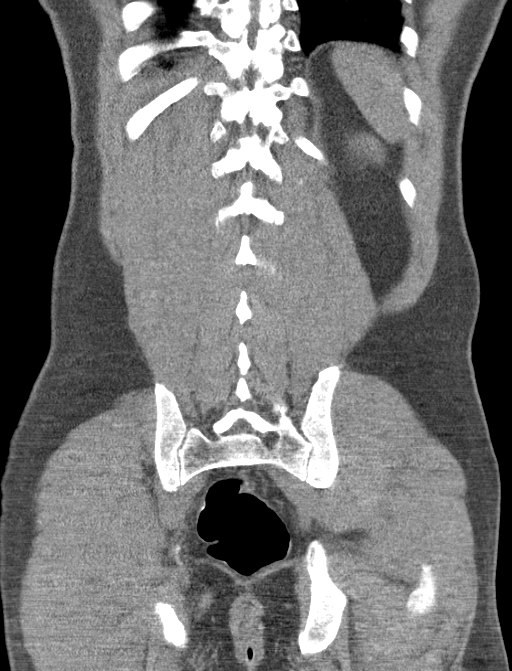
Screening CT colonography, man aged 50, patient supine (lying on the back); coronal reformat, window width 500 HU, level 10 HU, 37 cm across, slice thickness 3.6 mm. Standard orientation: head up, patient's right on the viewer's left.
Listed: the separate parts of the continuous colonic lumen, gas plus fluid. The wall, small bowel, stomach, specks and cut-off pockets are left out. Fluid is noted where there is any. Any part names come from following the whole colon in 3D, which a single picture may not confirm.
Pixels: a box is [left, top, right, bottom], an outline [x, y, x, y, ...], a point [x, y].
Colon lumen: one piece.
1. Rectum near the sigmoid colon: outline [229, 480, 237, 482, 235, 496, 250, 496, 263, 503, 282, 524, 287, 536, 281, 557, 247, 573, 212, 554, 210, 547, 221, 541, 206, 540, 199, 532, 210, 490]; 4.5 cm wide.